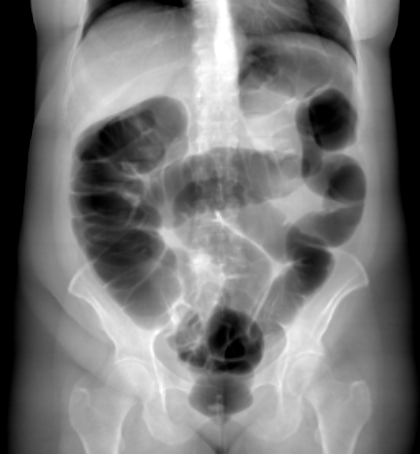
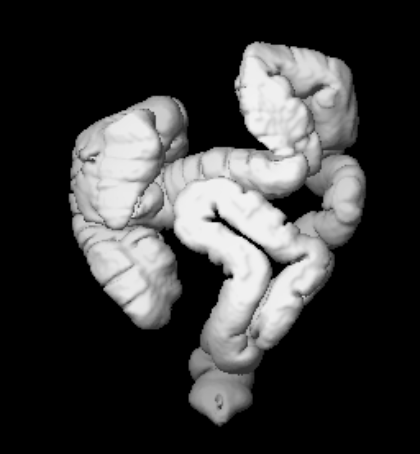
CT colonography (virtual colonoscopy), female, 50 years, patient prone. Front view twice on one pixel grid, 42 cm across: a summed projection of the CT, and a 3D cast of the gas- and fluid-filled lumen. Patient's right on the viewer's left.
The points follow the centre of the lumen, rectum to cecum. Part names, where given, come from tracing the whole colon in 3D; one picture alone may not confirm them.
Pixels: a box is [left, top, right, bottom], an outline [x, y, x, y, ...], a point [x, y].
Rectum: [213, 417] -> [220, 390] -> [212, 364] -> [215, 346].
Rectosigmoid region: [215, 346] -> [234, 326] -> [247, 346].
Sigmoid colon: [247, 346] -> [243, 361] -> [224, 337] -> [237, 305] -> [253, 271] -> [224, 245] -> [196, 220] -> [224, 199] -> [257, 219] -> [288, 244] -> [315, 265] -> [287, 290] -> [271, 326] -> [265, 319] -> [277, 303].
Junction of the sigmoid and descending colon: [277, 303] -> [307, 279] -> [309, 259] -> [305, 244].
Descending colon: [305, 244] -> [333, 227] -> [348, 209] -> [349, 181] -> [335, 180] -> [319, 161] -> [319, 122] -> [326, 112] -> [342, 133] -> [335, 105] -> [336, 87].
Left colic (splenic) flexure: [336, 87] -> [303, 72] -> [283, 67].
Transverse colon: [283, 67] -> [255, 71] -> [268, 101] -> [294, 129] -> [297, 162] -> [260, 174] -> [221, 177] -> [188, 187] -> [157, 203] -> [126, 213] -> [110, 183] -> [115, 150] -> [111, 137] -> [148, 132] -> [162, 133].
Right colic (hepatic) flexure: [162, 133] -> [130, 145] -> [101, 162].
Ascending colon: [101, 162] -> [107, 198] -> [114, 233].
Upper cecum or lowest ascending colon: [114, 233] -> [127, 252].
Cecum: [127, 252] -> [137, 281] -> [141, 288].
The colon measures 208 cm along its middle. Lumen volume: 3,320 mL gas, 140 mL fluid. The largest share of the fluid, 120 mL, is in the transverse colon. The lumen is widest in the ascending colon (5.0 cm). The splenic flexure is 17 cm and the hepatic flexure 10 cm above the top of the iliac crests. A sigmoid loop reaches 5 cm above the top of the iliac crests.